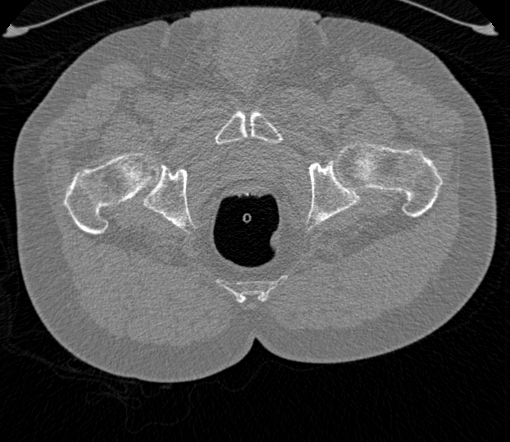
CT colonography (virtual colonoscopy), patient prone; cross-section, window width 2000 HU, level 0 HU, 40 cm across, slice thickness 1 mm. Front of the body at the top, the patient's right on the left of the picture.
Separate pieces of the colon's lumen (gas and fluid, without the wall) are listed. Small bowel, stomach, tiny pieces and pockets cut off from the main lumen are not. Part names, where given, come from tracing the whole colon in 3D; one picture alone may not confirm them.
Positions are pixels; a box gives two corners and an outline is an SVG path.
The slice lies about 15 cm below the iliac crests. The open lumen of the colon shows in one place.
1. Rectum, near the midline: x1=214 y1=187 x2=278 y2=266; 4.4 cm wide; a little fluid, up to 8 mm deep, fluid at x1=237 y1=187 x2=252 y2=196.